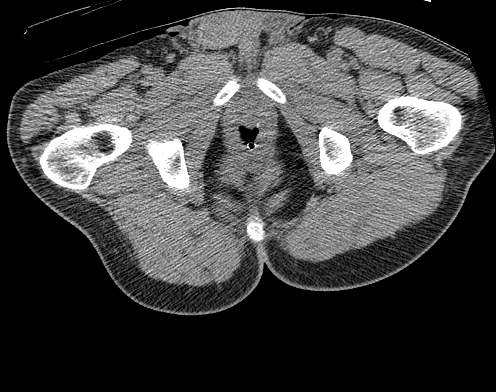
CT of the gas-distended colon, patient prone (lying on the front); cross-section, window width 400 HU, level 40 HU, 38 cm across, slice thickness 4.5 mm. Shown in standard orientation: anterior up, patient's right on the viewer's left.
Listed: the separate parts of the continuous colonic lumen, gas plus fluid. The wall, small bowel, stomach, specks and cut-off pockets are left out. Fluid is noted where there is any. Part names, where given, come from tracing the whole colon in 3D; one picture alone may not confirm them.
Pixels: a box is [left, top, right, bottom], an outline [x, y, x, y, ...], a point [x, y].
The slice lies about 16 cm below the top of the iliac crests. The open lumen of the colon shows in one place.
1. Rectum, near the midline: [241, 128, 256, 140]; 0.6 cm wide.